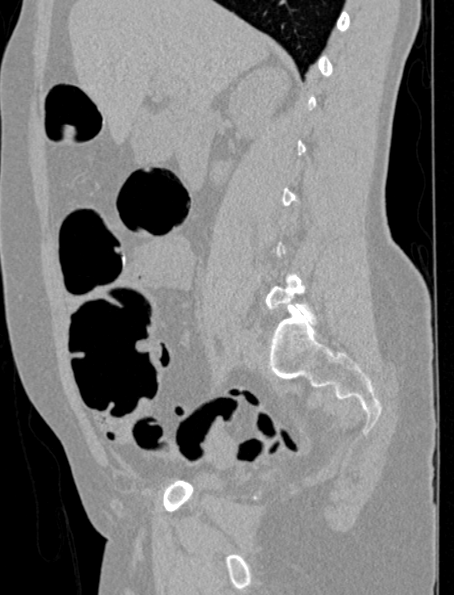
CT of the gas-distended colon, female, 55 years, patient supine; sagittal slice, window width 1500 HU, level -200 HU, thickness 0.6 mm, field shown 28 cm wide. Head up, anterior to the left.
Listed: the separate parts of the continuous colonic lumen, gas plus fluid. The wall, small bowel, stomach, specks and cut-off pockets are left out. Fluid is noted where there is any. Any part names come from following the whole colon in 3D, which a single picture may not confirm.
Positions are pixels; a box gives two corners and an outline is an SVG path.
The plane lies 3 cm right of the midline. The open lumen of the colon shows in 4 places.
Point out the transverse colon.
x1=45 y1=84 x2=101 y2=140, 2.3 cm wide; x1=59 y1=209 x2=121 y2=293, 3.3 cm wide.
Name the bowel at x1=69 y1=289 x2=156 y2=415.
Cecum, 3.7 cm wide.
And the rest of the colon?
Hepatic flexure, x1=117 y1=168 x2=189 y2=234, 3.6 cm wide.